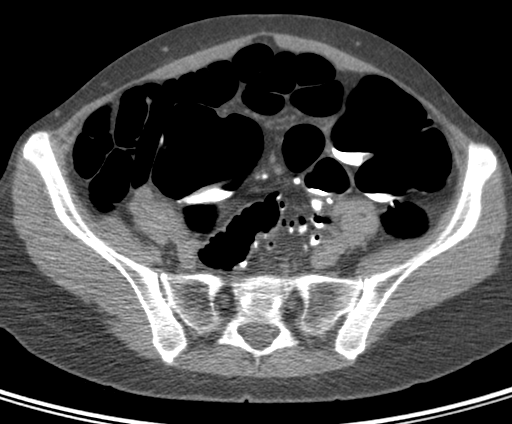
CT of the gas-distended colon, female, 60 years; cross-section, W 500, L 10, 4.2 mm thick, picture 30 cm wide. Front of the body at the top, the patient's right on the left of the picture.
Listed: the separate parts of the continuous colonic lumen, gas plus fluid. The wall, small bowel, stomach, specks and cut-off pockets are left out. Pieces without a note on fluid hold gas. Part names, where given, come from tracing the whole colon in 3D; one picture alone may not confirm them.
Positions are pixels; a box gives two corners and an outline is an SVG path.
The fluid lies against the posterior wall of the bowel, so the patient is supine.
The slice lies about 4 cm below the top of the iliac crests. Colon lumen: 7 pieces.
| Part | Side | Place | Width | Content |
| --- | --- | --- | --- | --- |
| ascending colon | on the patient's right | x1=153 y1=106 x2=261 y2=197 | 3.8 cm | gas |
| ascending colon | on the patient's right | x1=189 y1=208 x2=208 y2=227 | 1.0 cm | gas |
| ascending colon | near the midline | x1=193 y1=189 x2=231 y2=201 | 0.6 cm | fluid-filled, almost no gas, tagged (1160 HU) |
| sigmoid colon | near the midline | outline M270 195H274L276 218L268 227H260L253 233V238L249 241L242 259L227 266L208 264L206 262L208 260L202 259L200 253L212 243V239L220 234L225 235L235 218H239L246 209L254 205L264 204Z | 1.8 cm | gas |
| sigmoid colon | on the patient's left | x1=306 y1=159 x2=346 y2=194 | 1.7 cm | fluid fills about 15%, tagged bright, near 820 HU, up to 6 mm deep, fluid at x1=308 y1=185 x2=332 y2=194 |
| transverse colon | on the patient's left | outline M371 77L390 82L424 112L425 124L409 138L431 130L441 135L449 155V169L437 187L406 185L400 192L376 200L358 185L357 174L379 151H366L358 164L345 162L334 154V130L347 116L353 94Z | 3.9 cm | about 5% fluid, tagged bright, near 950 HU, up to 12 mm deep, fluid at x1=333 y1=145 x2=367 y2=164 and x1=363 y1=190 x2=395 y2=200 |
| junction of the sigmoid and descending colon | on the patient's left | x1=383 y1=202 x2=423 y2=234 | 1.7 cm | gas |